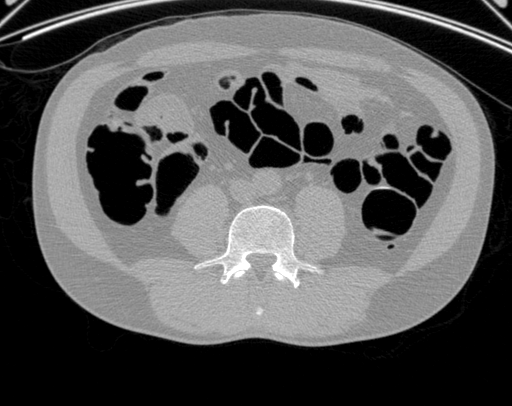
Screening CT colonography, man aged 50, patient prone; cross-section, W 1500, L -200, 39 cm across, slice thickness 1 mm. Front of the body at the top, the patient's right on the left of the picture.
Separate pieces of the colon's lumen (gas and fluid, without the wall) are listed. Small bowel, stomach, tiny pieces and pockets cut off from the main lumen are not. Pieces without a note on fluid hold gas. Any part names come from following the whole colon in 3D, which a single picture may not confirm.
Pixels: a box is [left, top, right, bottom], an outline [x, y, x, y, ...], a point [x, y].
Level: about 2 cm above the top of the iliac crests. The open lumen of the colon shows in 2 places.
Cecum near the ascending colon, on the patient's right, at [87, 126, 152, 224]: 3.8 cm wide. Descending colon, on the patient's left, at [362, 190, 415, 233]: 2.9 cm wide.